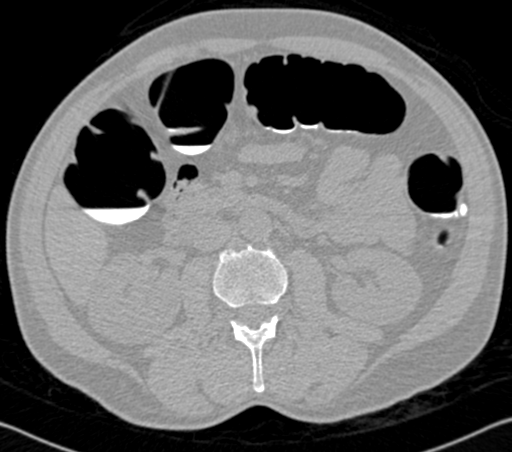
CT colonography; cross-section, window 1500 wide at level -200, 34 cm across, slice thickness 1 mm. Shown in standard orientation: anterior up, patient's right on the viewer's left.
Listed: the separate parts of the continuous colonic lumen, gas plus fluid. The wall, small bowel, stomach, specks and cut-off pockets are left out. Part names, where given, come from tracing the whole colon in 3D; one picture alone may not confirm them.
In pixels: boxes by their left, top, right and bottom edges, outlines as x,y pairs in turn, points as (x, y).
Patient supine (lying on the back): fluid settles along the posterior wall.
Height: about 6 cm above the top of the iliac crests. Colon lumen: 5 pieces.
Ascending colon, on the patient's right, at (l=64, t=109, r=164, b=224): 4.5 cm wide, 10% of it is fluid, contrast-tagged, about 780 HU, up to 13 mm deep, fluid at (l=83, t=205, r=147, b=224). Transverse colon near the hepatic flexure, on the patient's right, at (l=149, t=74, r=165, b=105): 0.7 cm wide, no fluid. Transverse colon near the hepatic flexure, on the patient's right, at (l=159, t=59, r=233, b=153): 3.8 cm wide, 5% of it is fluid, tagged (1150 HU), up to 7 mm deep, fluid at (l=174, t=144, r=209, b=153). Transverse colon, on the patient's left, at (l=244, t=54, r=404, b=133): 4.2 cm wide, a little fluid, contrast-tagged, about 460 HU, up to 5 mm deep, fluid at (l=299, t=123, r=318, b=128) and (l=266, t=126, r=293, b=133). Descending colon, on the patient's left, at (l=408, t=154, r=461, b=211): 3.1 cm wide, gas-filled; some tagged residue lies along the wall.